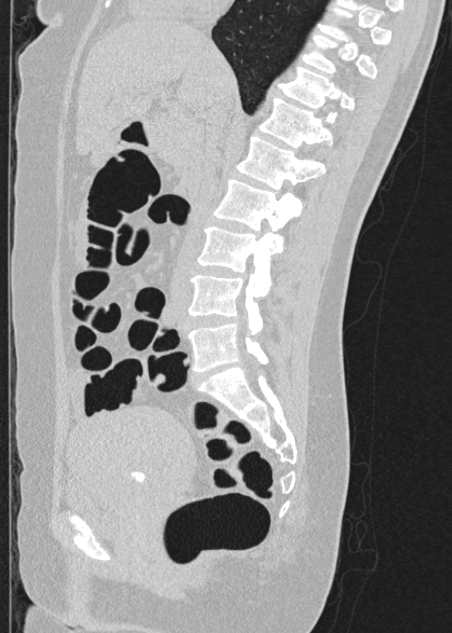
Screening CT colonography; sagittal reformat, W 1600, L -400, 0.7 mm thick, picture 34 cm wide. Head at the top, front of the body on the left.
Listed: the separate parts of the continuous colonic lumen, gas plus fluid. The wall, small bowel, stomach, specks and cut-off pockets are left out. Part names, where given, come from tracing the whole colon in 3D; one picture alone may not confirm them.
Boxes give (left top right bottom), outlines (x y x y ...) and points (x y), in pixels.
The fluid lies against the front wall of the bowel, so the patient is prone.
The plane lies in the midline. 10 separate pieces of colon lumen.
Sigmoid colon at outline (127 359 139 361 141 367 141 374 134 377 135 384 131 389 130 400 126 403 119 402 114 409 102 408 90 415 78 411 75 406 77 403 75 396 67 389 68 383 85 376 86 382 91 384 92 375 98 375 102 379 118 363): 2.4 cm wide, fluid fills about 20%, not tagged, about 30 HU, up to 16 mm deep, fluid at (67 376 87 413). Transverse colon at outline (127 150 141 152 147 157 159 178 157 193 149 193 146 202 131 211 118 208 121 216 115 225 82 219 80 209 97 174 112 157 117 162 124 162 126 159 119 154): 3.5 cm wide, about 5% fluid, untagged (30 HU), up to 7 mm deep, fluid at (80 197 89 220). Transverse colon at (80 225 112 270): 1.5 cm wide, about 25% fluid, not tagged, about 10 HU, fluid at (81 226 89 241) and (80 249 94 270). Sigmoid colon at (148 352 187 390): 1.6 cm wide, gas only. Rectum at (165 494 269 562): 4.1 cm wide, gas-filled, no fluid. Sigmoid colon at (195 402 216 428): 1.4 cm wide, no fluid. Sigmoid colon at (207 439 230 459): 1.3 cm wide, gas-filled, no fluid. Sigmoid colon at (214 469 235 486): 1.0 cm wide, gas only. Sigmoid colon at outline (234 421 241 424 248 431 248 440 240 442 233 434 229 433 226 430 230 422): 1.0 cm wide, no fluid. Sigmoid colon near the rectum at (239 452 271 497): 2.0 cm wide, no fluid.